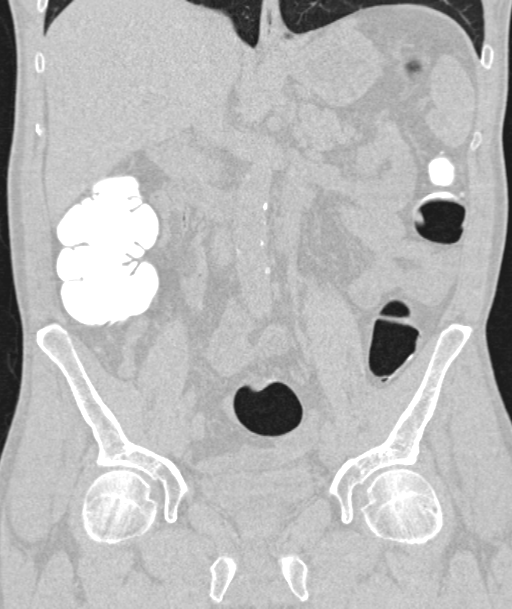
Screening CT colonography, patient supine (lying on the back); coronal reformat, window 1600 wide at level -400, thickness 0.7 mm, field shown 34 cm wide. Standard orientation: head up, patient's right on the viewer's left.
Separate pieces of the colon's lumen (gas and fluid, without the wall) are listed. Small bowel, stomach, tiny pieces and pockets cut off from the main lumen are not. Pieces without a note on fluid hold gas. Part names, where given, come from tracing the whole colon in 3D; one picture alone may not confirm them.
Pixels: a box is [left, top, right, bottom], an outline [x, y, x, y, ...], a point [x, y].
The open lumen of the colon shows in 5 places.
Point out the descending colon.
On the patient's left, [417, 202, 464, 242], 2.3 cm wide.
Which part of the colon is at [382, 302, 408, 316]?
Sigmoid-descending junction, 0.9 cm wide.
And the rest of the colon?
Ascending colon near the cecum, on the patient's right, [58, 176, 157, 324], 4.3 cm wide, filled with fluid, tagged (790 HU).
Sigmoid colon, near the midline, [234, 383, 301, 435], 3.1 cm wide.
Sigmoid-descending junction, on the patient's left, [370, 320, 417, 374], 2.6 cm wide.